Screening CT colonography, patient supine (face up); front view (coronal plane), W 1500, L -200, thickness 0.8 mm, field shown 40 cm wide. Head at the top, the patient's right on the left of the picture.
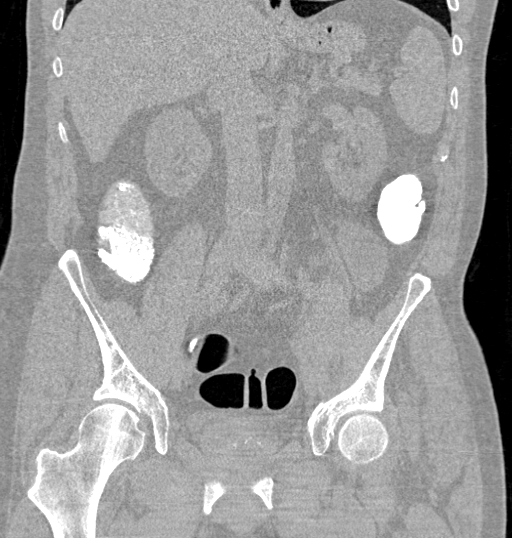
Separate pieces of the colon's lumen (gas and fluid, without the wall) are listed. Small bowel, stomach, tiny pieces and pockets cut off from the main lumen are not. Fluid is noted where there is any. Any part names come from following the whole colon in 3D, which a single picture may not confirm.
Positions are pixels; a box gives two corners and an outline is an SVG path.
6 separate pieces of colon lumen.
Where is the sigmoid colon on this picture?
On the patient's right, x1=198 y1=334 x2=226 y2=371, 1.8 cm wide; on the patient's right, x1=200 y1=374 x2=243 y2=407, 2.5 cm wide; near the midline, x1=249 y1=370 x2=261 y2=407, 0.9 cm wide; near the midline, x1=266 y1=368 x2=295 y2=408, 2.2 cm wide.
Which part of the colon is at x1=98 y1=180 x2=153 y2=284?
Right colic (hepatic) flexure running into the ascending colon, 3.6 cm wide, fluid-filled, almost no gas, tagged bright, near 800 HU.
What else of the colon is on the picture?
Descending colon, on the patient's left, x1=378 y1=174 x2=423 y2=244, 3.4 cm wide, fluid-filled, almost no gas, contrast-tagged, about 1840 HU.